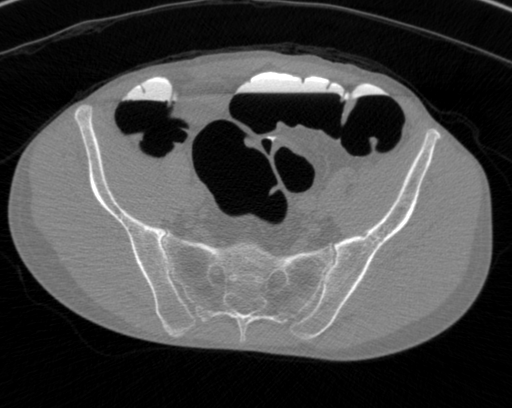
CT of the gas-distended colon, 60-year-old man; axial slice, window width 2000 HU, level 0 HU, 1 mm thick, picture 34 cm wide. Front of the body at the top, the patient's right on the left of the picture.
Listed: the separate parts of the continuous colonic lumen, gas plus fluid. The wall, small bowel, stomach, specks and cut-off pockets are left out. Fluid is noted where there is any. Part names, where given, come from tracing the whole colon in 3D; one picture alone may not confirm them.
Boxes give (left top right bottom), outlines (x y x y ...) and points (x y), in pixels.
Patient prone (face down): fluid settles along the anterior wall.
Height: about 8 cm below the iliac crests. The open lumen of the colon shows in 4 places.
Cecum, on the patient's right, at outline (152 77 168 80 174 98 165 104 166 116 185 124 178 127 185 133 183 140 173 140 171 148 159 156 142 148 144 131 125 132 116 120 116 111 122 102 120 99 135 85): 3.0 cm wide, about 30% fluid, tagged bright, near 690 HU, up to 19 mm deep, fluid at (120 77 174 104). Sigmoid colon near the rectum, near the midline, at outline (220 120 236 126 244 134 244 146 267 160 276 181 267 195 279 191 285 200 280 220 269 220 251 211 228 213 199 176 193 144 209 124): 4.2 cm wide. Sigmoid colon, on the patient's left, at outline (263 72 323 77 348 93 362 83 372 84 386 92 400 109 403 121 399 137 393 146 382 151 377 148 379 139 371 135 367 138 368 152 353 154 342 144 340 136 299 122 289 125 279 119 272 129 258 133 232 115 230 104 241 85): 3.4 cm wide, about 30% fluid, contrast-tagged, about 770 HU, up to 19 mm deep, fluid at (235 72 388 100). Sigmoid colon, on the patient's left, at (275 148 313 191): 2.1 cm wide.
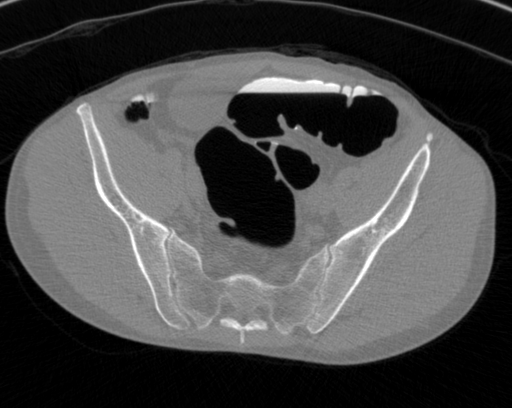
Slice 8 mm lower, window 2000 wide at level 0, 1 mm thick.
4 separate pieces of colon lumen.
Cecum, on the patient's right, at (127 95 152 119): 1.1 cm wide, 45% of it is fluid, tagged (380 HU), up to 9 mm deep, fluid at (128 95 152 108). Sigmoid colon near the rectum, near the midline, at outline (215 128 223 128 266 156 275 172 273 179 289 190 293 230 286 242 266 244 221 228 221 223 233 229 237 224 232 217 220 215 213 208 196 158 198 143): 4.5 cm wide. Sigmoid colon, on the patient's left, at (228 77 396 155): 4.1 cm wide, fluid fills about 20%, tagged bright, near 760 HU, up to 15 mm deep, fluid at (237 77 383 99). Sigmoid colon, on the patient's left, at outline (279 146 303 153 309 158 312 165 318 167 316 177 311 183 302 188 297 188 288 181 277 160 276 150): 2.0 cm wide.
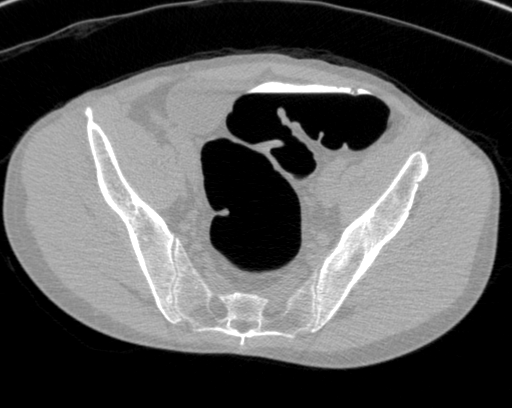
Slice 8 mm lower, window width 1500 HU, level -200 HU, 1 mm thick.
2 separate pieces of colon lumen.
Sigmoid colon near the rectum, across the midline, at (201 139 300 270): 5.0 cm wide. Sigmoid colon, on the patient's left, at outline (267 82 372 92 388 109 385 127 364 147 354 149 343 141 339 147 330 148 321 141 325 135 322 130 316 139 312 138 280 105 275 113 281 125 305 146 315 164 304 175 288 171 271 153 285 145 282 139 252 143 233 134 227 125 236 101 247 90): 3.7 cm wide, fluid fills about 15%, tagged (700 HU), up to 10 mm deep, fluid at (245 82 374 96).